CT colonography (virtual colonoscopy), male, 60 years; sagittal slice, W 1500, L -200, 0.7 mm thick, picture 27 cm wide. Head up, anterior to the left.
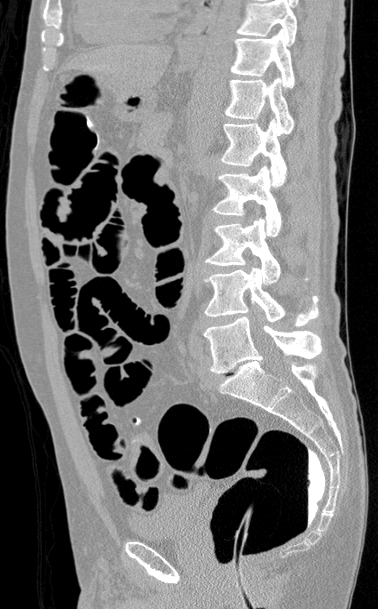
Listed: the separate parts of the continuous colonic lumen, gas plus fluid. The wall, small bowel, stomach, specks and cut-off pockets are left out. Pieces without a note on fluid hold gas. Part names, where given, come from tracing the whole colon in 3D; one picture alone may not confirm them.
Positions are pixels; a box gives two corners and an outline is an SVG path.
Patient supine: fluid settles along the back wall.
The plane lies 1 cm left of the midline. The open lumen of the colon shows in 6 places.
Transverse colon at x1=49 y1=111 x2=99 y2=184: 2.9 cm wide, gas-filled; some tagged residue lies along the wall. Transverse colon at x1=61 y1=76 x2=97 y2=107: 1.9 cm wide. Sigmoid colon at x1=136 y1=446 x2=158 y2=478: 1.4 cm wide. Sigmoid colon at x1=158 y1=405 x2=208 y2=470: 3.4 cm wide. Sigmoid colon at x1=205 y1=418 x2=257 y2=478: 2.6 cm wide. Rectum near the sigmoid colon at outline M272 430L287 433L311 449L323 471L324 492L316 502L310 527L274 547L246 554L244 546L254 507L250 503L234 531L231 551L223 563L215 552L213 512L222 495L243 478L264 483L266 468L246 466L261 437Z: 4.3 cm wide, about 10% fluid, tagged (1030 HU), up to 14 mm deep, fluid at x1=306 y1=449 x2=325 y2=527.